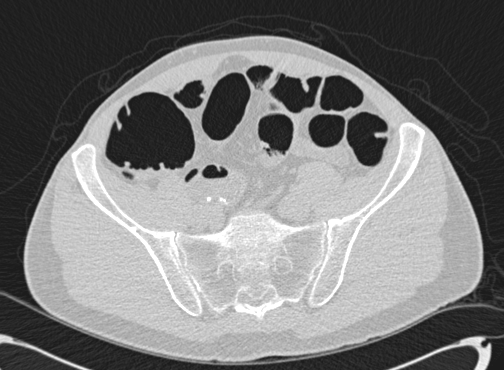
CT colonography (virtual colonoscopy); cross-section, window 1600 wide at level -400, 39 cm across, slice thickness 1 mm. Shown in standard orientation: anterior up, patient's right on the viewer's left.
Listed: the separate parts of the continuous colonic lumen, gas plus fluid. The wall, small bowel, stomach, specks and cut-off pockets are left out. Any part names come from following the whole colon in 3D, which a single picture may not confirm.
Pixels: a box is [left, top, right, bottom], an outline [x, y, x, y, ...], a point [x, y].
Position: supine (lying on the back), as the fluid layers on the posterior side.
Height: about 7 cm below the top of the iliac crests. 3 separate pieces of colon lumen.
1. Cecum, on the patient's right: [106, 93, 193, 178]; 5.6 cm wide; about 10% fluid, not tagged, about 20 HU, up to 14 mm deep, fluid at [116, 161, 184, 178].
2. Sigmoid colon, near the midline: [202, 73, 249, 139]; 2.9 cm wide; gas-filled, no fluid.
3. Sigmoid colon, on the patient's left: [347, 112, 386, 165]; 2.1 cm wide; gas-filled, no fluid.